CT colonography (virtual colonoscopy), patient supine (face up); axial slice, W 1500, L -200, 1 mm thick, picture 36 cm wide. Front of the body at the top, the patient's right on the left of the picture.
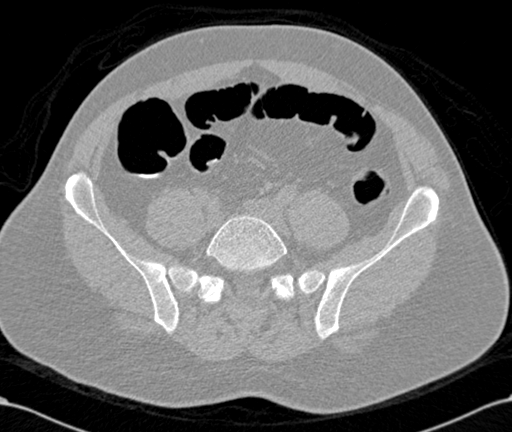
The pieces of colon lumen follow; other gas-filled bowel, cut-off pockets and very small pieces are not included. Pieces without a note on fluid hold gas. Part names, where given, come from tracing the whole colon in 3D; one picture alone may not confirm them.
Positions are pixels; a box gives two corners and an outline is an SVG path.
The slice lies about 3 cm below the top of the iliac crests. The open lumen of the colon shows in 2 places.
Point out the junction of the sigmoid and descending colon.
On the patient's left, outline M371 172H373L382 181L383 186L376 197L363 203L356 198L354 185L358 181H365Z, 1.4 cm wide.
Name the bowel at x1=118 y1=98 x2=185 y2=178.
Cecum, 3.5 cm wide, under 5% fluid, tagged bright, near 520 HU, up to 5 mm deep, fluid at x1=134 y1=172 x2=159 y2=178.